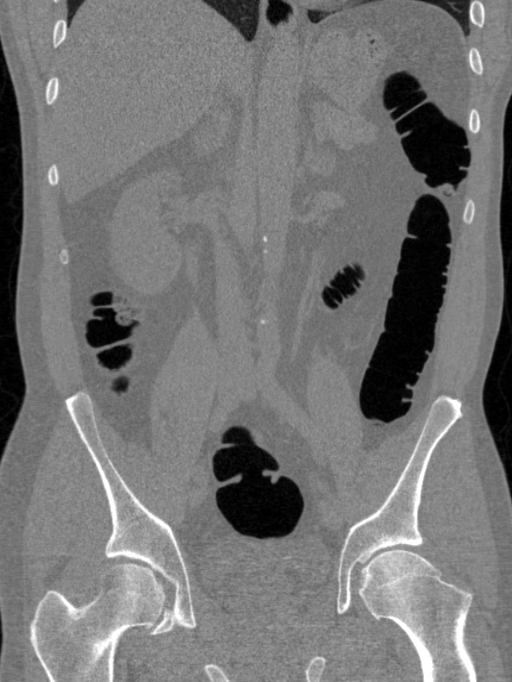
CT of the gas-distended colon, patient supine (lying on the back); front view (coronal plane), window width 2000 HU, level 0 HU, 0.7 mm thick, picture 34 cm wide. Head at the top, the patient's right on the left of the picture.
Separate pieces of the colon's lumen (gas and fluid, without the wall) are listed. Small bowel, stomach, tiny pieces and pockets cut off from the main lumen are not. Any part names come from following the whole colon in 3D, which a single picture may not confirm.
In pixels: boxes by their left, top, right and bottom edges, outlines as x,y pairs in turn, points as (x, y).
7 separate pieces of colon lumen.
1. Ascending colon, on the patient's right: outline (100,308,111,308,115,313,113,317,118,325,123,327,132,325,128,335,110,343,92,345,87,338,88,323,91,320,102,320,104,318,103,316,94,313); 1.7 cm wide; no fluid.
2. Ascending colon, on the patient's right: (l=93, t=293, r=111, b=305); 0.8 cm wide; no fluid.
3. Ascending colon, on the patient's right: (l=98, t=346, r=130, b=368); 1.2 cm wide; no fluid.
4. Sigmoid colon near the rectum, near the midline: outline (234,427,247,432,252,444,273,459,276,468,263,468,263,477,269,477,272,484,285,477,298,489,302,507,287,533,263,537,242,533,218,506,218,490,239,483,243,477,239,472,219,480,214,470,215,455,238,445,224,442,225,434); 3.8 cm wide; gas only.
5. Descending colon near the sigmoid colon, on the patient's left: outline (426,195,440,202,448,219,449,242,445,245,449,254,446,269,441,273,445,283,440,286,444,289,435,313,431,350,424,350,427,356,420,372,415,373,416,380,412,385,404,384,411,395,400,401,410,404,403,414,385,422,365,416,360,394,381,334,386,331,386,314,399,274,404,240,418,237,409,232,409,220,417,201); 3.3 cm wide; gas only.
6. Descending colon near the left colic (splenic) flexure, on the patient's left: outline (397,74,404,74,412,77,418,85,413,91,420,92,424,94,425,97,419,103,394,118,392,113,398,107,393,106,389,109,385,104,384,93,388,81); 1.9 cm wide; no fluid.
7. Descending colon, on the patient's left: outline (425,104,433,105,444,118,464,132,466,144,462,148,468,150,469,161,467,166,460,164,457,168,465,171,465,175,456,183,444,181,435,186,429,185,426,181,428,175,413,166,403,147,402,140,413,130,398,131,398,121); 3.7 cm wide; no fluid.